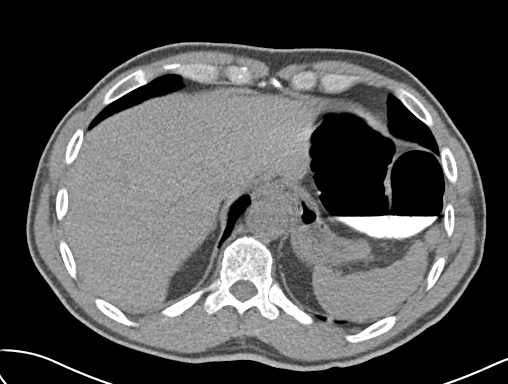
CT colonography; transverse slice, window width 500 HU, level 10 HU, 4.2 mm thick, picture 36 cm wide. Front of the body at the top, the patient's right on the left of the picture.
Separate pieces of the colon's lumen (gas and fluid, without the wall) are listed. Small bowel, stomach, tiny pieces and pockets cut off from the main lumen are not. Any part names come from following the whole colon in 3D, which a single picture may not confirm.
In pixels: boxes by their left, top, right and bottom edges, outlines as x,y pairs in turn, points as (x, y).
Position: supine, as the fluid layers on the back side.
The slice lies about 17 cm above the iliac crests. The open lumen of the colon shows in one place.
Splenic flexure running into the transverse colon, on the patient's left, at (l=312, t=120, r=443, b=237): 4.8 cm wide, about 15% fluid, tagged bright, near 450 HU, up to 18 mm deep, fluid at (l=352, t=213, r=436, b=237).